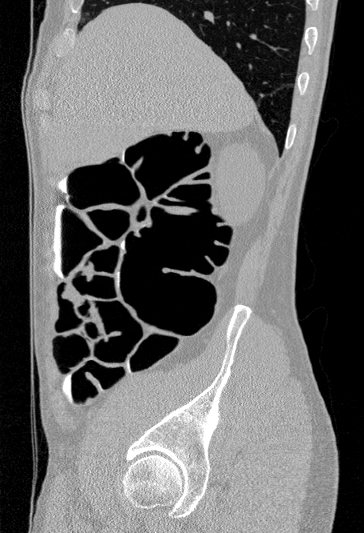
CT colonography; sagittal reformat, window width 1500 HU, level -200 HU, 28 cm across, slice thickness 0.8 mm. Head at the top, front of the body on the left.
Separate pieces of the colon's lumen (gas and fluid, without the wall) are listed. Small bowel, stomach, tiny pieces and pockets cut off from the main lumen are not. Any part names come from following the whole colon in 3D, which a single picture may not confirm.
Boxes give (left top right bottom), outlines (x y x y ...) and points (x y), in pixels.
The fluid lies against the front wall of the bowel, so the patient is prone (face down).
The plane lies 9 cm right of the midline. The open lumen of the colon shows in 5 places.
1. Colonic loop: outline (58 207 69 210 101 239 99 244 83 253 79 261 67 274 62 276 54 270 53 246 55 215); 2.9 cm wide; 30% of it is fluid, tagged (680 HU), up to 9 mm deep, fluid at (53 207 63 276).
2. Colonic loop: (58 158 139 208); 3.1 cm wide; about 10% fluid, tagged (440 HU), up to 12 mm deep, fluid at (58 174 72 201).
3. Colonic loop: (88 210 128 239); 2.1 cm wide; filled with gas.
4. Colonic loop: outline (200 184 209 185 209 197 205 200 210 204 210 212 222 221 215 225 228 226 231 234 228 243 217 239 212 242 228 250 220 265 207 254 203 256 213 268 209 274 193 268 161 268 164 274 193 276 214 288 211 317 195 332 180 334 140 318 125 301 117 285 117 273 127 253 121 243 130 232 140 238 140 230 153 225 152 208 173 215 196 213 199 210 192 206 159 202 162 198 184 202 168 194 178 186); 4.5 cm wide; a little fluid, tagged bright, near 400 HU, up to 3 mm deep, fluid at (121 241 125 249) and (117 273 120 286).
5. Colonic loop: outline (173 132 183 132 181 138 185 142 190 132 200 134 202 140 193 150 199 154 205 144 209 148 207 163 180 177 149 199 145 187 135 176 144 157 141 155 130 166 125 161 126 150 147 138 158 134 170 137); 3.6 cm wide; gas-filled, no fluid.